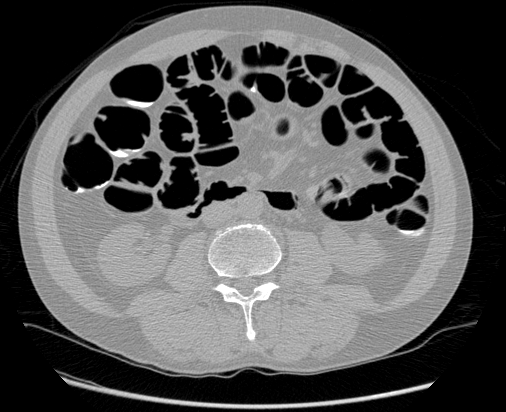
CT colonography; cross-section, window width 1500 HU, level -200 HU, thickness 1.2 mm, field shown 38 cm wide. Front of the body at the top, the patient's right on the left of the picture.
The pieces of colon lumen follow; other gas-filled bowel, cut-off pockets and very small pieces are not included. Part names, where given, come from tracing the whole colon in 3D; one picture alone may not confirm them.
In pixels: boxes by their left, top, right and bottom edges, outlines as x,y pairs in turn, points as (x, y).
The fluid lies against the back wall of the bowel, so the patient is supine (lying on the back).
Level: about 4 cm above the top of the iliac crests. The open lumen of the colon shows in 7 places.
Ascending colon near the right colic (hepatic) flexure, on the patient's right, at (l=62, t=134, r=112, b=190): 3.1 cm wide, gas, with bright residue at its wall. Right colic (hepatic) flexure, on the patient's right, at (l=94, t=107, r=149, b=156): 2.9 cm wide, 10% of it is fluid, tagged (810 HU), up to 7 mm deep, fluid at (l=112, t=148, r=136, b=156). Transverse colon, on the patient's right, at (l=110, t=65, r=162, b=106): 2.9 cm wide, about 5% fluid, tagged bright, near 1160 HU, up to 6 mm deep, fluid at (l=128, t=99, r=151, b=106). Transverse colon, near the midline, at (l=243, t=42, r=287, b=65): 1.3 cm wide, gas-filled, no fluid. Transverse colon, near the midline, at (l=244, t=74, r=284, b=101): 1.8 cm wide, no fluid. Descending colon, on the patient's left, at (l=387, t=210, r=396, b=223): 0.6 cm wide, no fluid. Descending colon, on the patient's left, at (l=398, t=210, r=424, b=236): 1.8 cm wide, 30% of it is fluid, tagged bright, near 340 HU, up to 8 mm deep, fluid at (l=399, t=226, r=423, b=236).
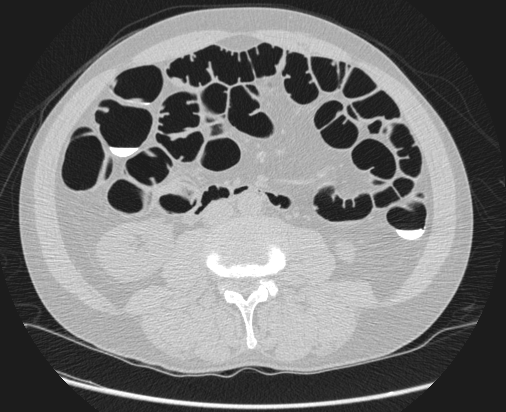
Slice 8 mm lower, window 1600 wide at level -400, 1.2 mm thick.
The open lumen of the colon shows in 5 places.
Ascending colon, on the patient's right, at (l=62, t=128, r=103, b=189): 2.7 cm wide, gas only. Transverse colon near the right colic (hepatic) flexure, on the patient's right, at (l=95, t=100, r=151, b=155): 3.2 cm wide, about 10% fluid, tagged bright, near 1370 HU, up to 7 mm deep, fluid at (l=110, t=146, r=136, b=155). Transverse colon, on the patient's right, at (l=114, t=66, r=162, b=101): 2.4 cm wide, gas only. Descending colon, on the patient's left, at (l=368, t=121, r=380, b=132): 0.7 cm wide, filled with gas. Descending colon, on the patient's left, at (l=387, t=204, r=425, b=239): 2.0 cm wide, about 25% fluid, contrast-tagged, about 1230 HU, up to 9 mm deep, fluid at (l=396, t=228, r=423, b=239).
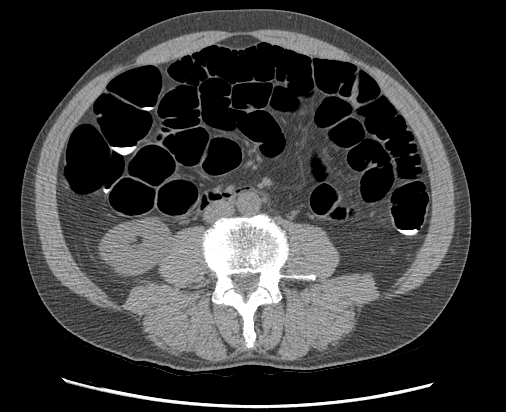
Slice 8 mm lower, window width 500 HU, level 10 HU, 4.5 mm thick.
The open lumen of the colon shows in 6 places.
Ascending colon, on the patient's right, at (l=67, t=125, r=107, b=191): 3.0 cm wide, no fluid. Transverse colon near the right colic (hepatic) flexure, on the patient's right, at outline (102,95,130,106,132,108,129,109,129,112,135,117,145,112,150,117,148,129,133,142,134,148,126,153,116,150,102,129,99,121,104,116,104,112,95,110,95,103): 2.6 cm wide, fluid fills about 5%, tagged (1310 HU), up to 7 mm deep, fluid at (l=114, t=145, r=134, b=153). Transverse colon, on the patient's right, at (l=107, t=66, r=160, b=105): 2.6 cm wide, gas only. Ascending colon, on the patient's right, at outline (114,154,121,157,122,169,120,174,111,182,109,182,107,181,107,178): 0.9 cm wide, filled with gas. Descending colon, on the patient's left, at outline (389,106,394,110,391,117,396,119,400,116,405,126,403,130,406,133,409,132,412,136,412,139,408,139,406,144,413,145,414,151,408,151,405,157,407,159,418,157,417,163,412,165,414,169,418,170,407,176,402,175,399,170,405,156,403,154,396,155,393,153,392,148,387,147,387,143,392,138,390,136,379,137,376,131,369,131,365,124,366,119,374,111): 1.7 cm wide, gas only. Descending colon, on the patient's left, at (l=392, t=182, r=426, b=234): 2.0 cm wide, 10% of it is fluid, contrast-tagged, about 1000 HU, up to 6 mm deep, fluid at (l=399, t=227, r=417, b=234).